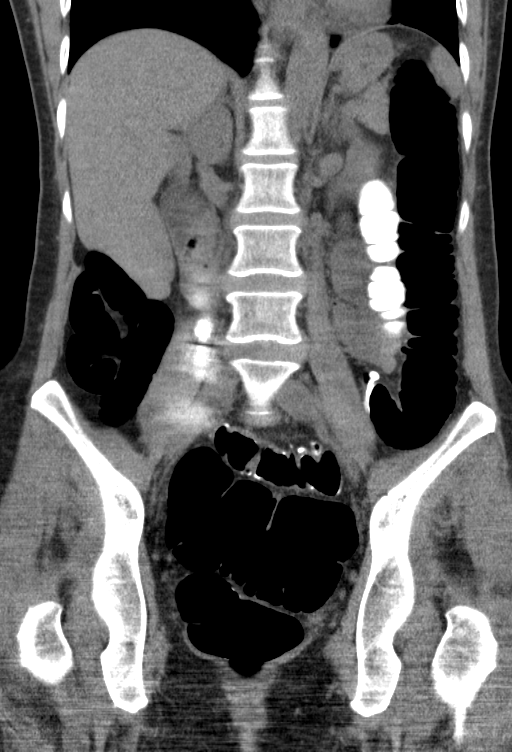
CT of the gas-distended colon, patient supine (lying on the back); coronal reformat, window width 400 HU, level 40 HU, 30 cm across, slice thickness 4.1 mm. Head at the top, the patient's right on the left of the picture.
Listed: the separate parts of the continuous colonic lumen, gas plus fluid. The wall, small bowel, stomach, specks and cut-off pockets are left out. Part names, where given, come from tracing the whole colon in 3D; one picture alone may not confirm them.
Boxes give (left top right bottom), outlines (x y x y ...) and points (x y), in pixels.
7 separate pieces of colon lumen.
1. Stretch from the ascending colon to the cecum, across the midline: outline (201 449 211 453 230 475 215 504 220 504 240 482 266 490 266 500 272 506 264 522 264 533 275 528 280 504 288 497 336 504 350 512 356 534 354 547 344 558 333 560 340 567 339 573 330 592 314 609 287 607 284 583 278 589 279 602 274 603 258 596 257 587 248 593 245 588 249 582 244 578 240 583 233 570 223 573 223 561 209 569 194 567 176 554 184 540 170 546 167 533 172 515 172 482 183 460); 4.0 cm wide; gas only.
2. Rectum, near the midline: outline (190 577 217 579 235 594 237 603 248 601 293 619 301 631 300 639 276 655 251 663 239 663 248 662 203 650 191 639 189 629 201 629 204 621 186 618 178 596); 3.2 cm wide; gas-filled, no fluid.
3. Sigmoid colon, near the midline: outline (221 433 223 437 229 437 236 434 237 436 245 438 246 440 252 442 253 451 249 457 244 460 240 467 236 466 233 462 230 461 230 451 225 444 223 445 221 450 220 445 217 441 217 436); 1.3 cm wide; gas only.
4. Sigmoid colon, near the midline: outline (265 453 267 455 276 455 280 458 283 456 287 462 290 462 291 460 293 469 299 477 301 484 297 478 290 481 289 483 278 483 272 478 258 473 263 455); 1.4 cm wide; gas only.
5. Sigmoid colon, on the patient's left: (303 455 337 492); 1.3 cm wide; no fluid.
6. Descending colon near the sigmoid colon, on the patient's left: outline (412 66 428 75 450 108 454 127 450 228 430 230 448 238 445 254 451 258 454 287 446 304 453 310 453 326 446 336 452 344 453 398 432 435 403 446 380 432 371 397 380 386 403 414 408 351 423 351 411 341 437 336 412 329 412 312 432 309 407 304 412 289 399 260 413 249 399 244 386 261 374 258 361 225 361 204 368 186 379 185 399 226 421 225 402 214 399 199 400 164 416 152 400 150 392 128 393 92 407 83 399 77); 3.5 cm wide; about 10% fluid, contrast-tagged, about 1230 HU, fluid at (361 184 403 261).
7. Transverse colon, on the patient's left: (369 267 403 317); 1.9 cm wide; filled with fluid, contrast-tagged, about 1130 HU.